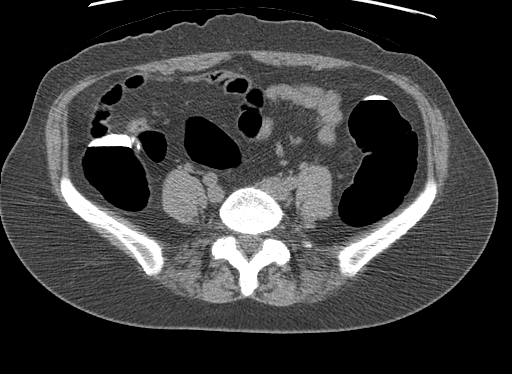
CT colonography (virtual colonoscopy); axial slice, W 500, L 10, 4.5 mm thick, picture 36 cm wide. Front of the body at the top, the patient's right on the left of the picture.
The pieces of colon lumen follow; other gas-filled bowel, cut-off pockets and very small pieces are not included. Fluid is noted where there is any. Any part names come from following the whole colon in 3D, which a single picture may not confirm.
Boxes give (left top right bottom), outlines (x y x y ...) and points (x y), in pixels.
The fluid lies against the anterior wall of the bowel, so the patient is prone (face down).
Height: about 1 cm below the iliac crests. The open lumen of the colon shows in 3 places.
1. Cecum, on the patient's right: (84 135 147 209); 3.6 cm wide; fluid fills about 10%, tagged bright, near 1140 HU, up to 10 mm deep, fluid at (90 135 130 148).
2. Sigmoid colon, on the patient's right: (186 118 237 167); 2.7 cm wide.
3. Sigmoid-descending junction, on the patient's left: (340 101 416 224); 3.4 cm wide; gas-filled; some tagged residue lies along the wall.